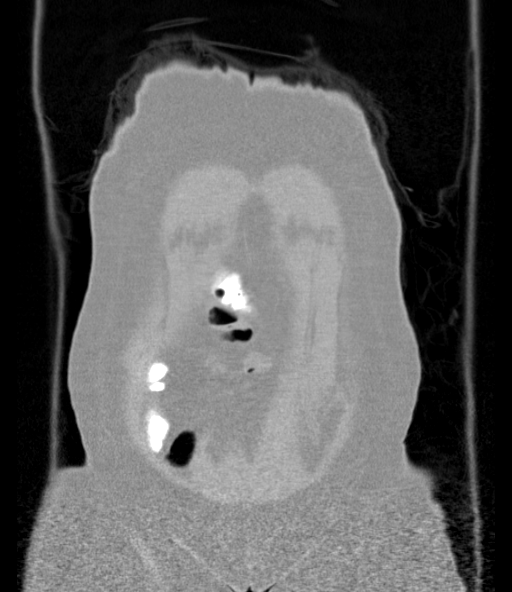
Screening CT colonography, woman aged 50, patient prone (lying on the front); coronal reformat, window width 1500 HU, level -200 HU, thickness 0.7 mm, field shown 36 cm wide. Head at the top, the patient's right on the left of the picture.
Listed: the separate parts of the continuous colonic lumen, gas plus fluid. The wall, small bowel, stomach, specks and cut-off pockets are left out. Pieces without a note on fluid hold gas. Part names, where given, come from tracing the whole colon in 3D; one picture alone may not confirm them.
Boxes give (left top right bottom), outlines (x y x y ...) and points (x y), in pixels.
Colon lumen: 2 pieces.
1. Cecum, on the patient's right: (148 364 166 389); 1.0 cm wide; filled with fluid, tagged (1300 HU).
2. Transverse colon, near the midline: outline (232 274 239 276 241 289 248 295 253 308 243 310 224 306 219 301 223 297 223 292 220 293 218 289 211 290 208 288 213 278); 1.6 cm wide; fluid for the most part.